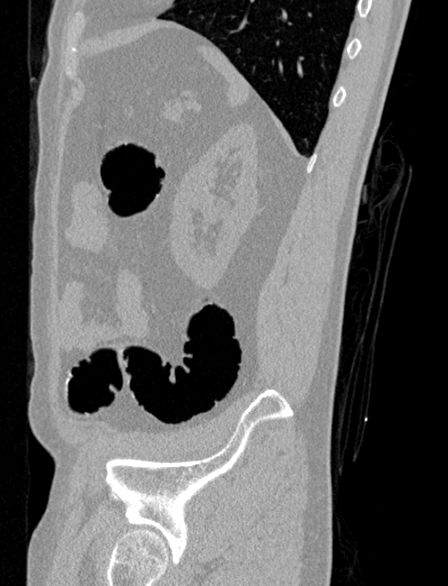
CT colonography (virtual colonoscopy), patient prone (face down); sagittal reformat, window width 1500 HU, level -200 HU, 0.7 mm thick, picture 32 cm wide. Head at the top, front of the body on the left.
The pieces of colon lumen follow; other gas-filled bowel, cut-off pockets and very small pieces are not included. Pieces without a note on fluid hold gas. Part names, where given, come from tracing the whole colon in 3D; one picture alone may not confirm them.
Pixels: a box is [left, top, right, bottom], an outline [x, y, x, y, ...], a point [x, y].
The plane lies 8 cm left of the midline. The open lumen of the colon shows in 3 places.
Colonic loop at [68, 349, 121, 412]: 2.8 cm wide. Colonic loop at [101, 145, 164, 216]: 3.7 cm wide. Colonic loop at outline [213, 304, 233, 322, 231, 337, 240, 350, 235, 380, 209, 409, 185, 420, 165, 422, 139, 404, 130, 387, 132, 375, 126, 371, 129, 356, 124, 357, 124, 351, 137, 347, 154, 352, 162, 367, 167, 363, 170, 366, 167, 378, 175, 384, 178, 366, 186, 374, 190, 372, 184, 363, 185, 357, 193, 357, 184, 350, 191, 339, 190, 321, 205, 306]: 3.4 cm wide.